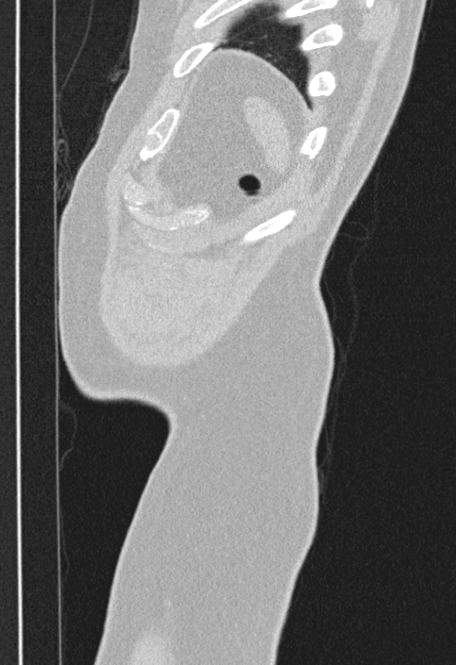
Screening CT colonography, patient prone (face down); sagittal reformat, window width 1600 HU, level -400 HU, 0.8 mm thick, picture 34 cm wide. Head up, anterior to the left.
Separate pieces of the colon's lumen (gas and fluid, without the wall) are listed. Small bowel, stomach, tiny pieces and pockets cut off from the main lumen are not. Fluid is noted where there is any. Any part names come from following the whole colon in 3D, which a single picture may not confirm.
Boxes give (left top right bottom), outlines (x y x y ...) and points (x y), in pixels.
The plane lies 16 cm left of the midline. The open lumen of the colon shows in one place.
Descending colon at (240 176 259 194): 1.1 cm wide.